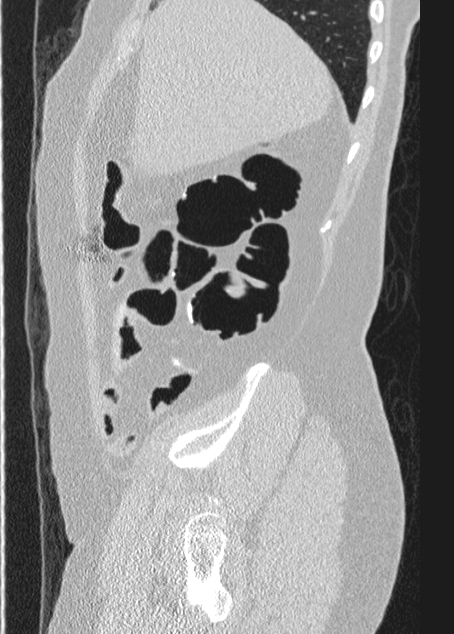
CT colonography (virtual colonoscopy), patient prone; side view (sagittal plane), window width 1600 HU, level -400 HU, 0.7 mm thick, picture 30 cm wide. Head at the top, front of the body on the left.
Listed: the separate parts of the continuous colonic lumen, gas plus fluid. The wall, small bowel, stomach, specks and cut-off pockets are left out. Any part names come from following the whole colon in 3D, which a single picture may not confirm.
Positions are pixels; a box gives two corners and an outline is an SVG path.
The plane lies 10 cm right of the midline. The open lumen of the colon shows in 5 places.
1. Loop of colon: outline M109 162H113L117 166L121 181L114 190L110 205L125 223L135 225L138 228V238L135 243L122 245L120 248L115 249L112 246L110 248L104 241V228L107 222L103 215L105 211L103 210V202L105 189L110 182L107 174Z; 1.7 cm wide; no fluid.
2. Loop of colon: x1=144 y1=230 x2=172 y2=280; 1.6 cm wide; gas-filled, no fluid.
3. Loop of colon: outline M179 241L183 244L193 246L196 249H203L207 252L208 258L212 256L215 258L214 264L210 267L209 271L183 289H179L176 283L177 280L175 279L177 274L175 269L178 267Z; 2.0 cm wide; gas-filled, no fluid.
4. Loop of colon: outline M263 154L279 160L299 176L295 203L290 209H282L279 216L272 217L259 208L260 220L251 216V226L223 245L202 244L178 231L177 204L187 198L191 185L207 179L216 183L218 176H229L254 192L257 183L243 176V164Z; 4.1 cm wide; no fluid.
5. Loop of colon: outline M263 224L280 225L287 239L288 263L277 284V302L270 317L263 320V313L258 312L254 329L242 334L235 330L224 338L220 329H205L199 318L190 321L188 304L219 273H227L228 283L222 289L231 298L245 296L250 286L247 282L255 289L265 290L269 286L265 280L237 267L241 255L251 261L254 257L247 247L261 248L250 243V239Z; 2.5 cm wide; under 5% fluid, contrast-tagged, about 720 HU, up to 5 mm deep, fluid at x1=188 y1=303 x2=194 y2=321.